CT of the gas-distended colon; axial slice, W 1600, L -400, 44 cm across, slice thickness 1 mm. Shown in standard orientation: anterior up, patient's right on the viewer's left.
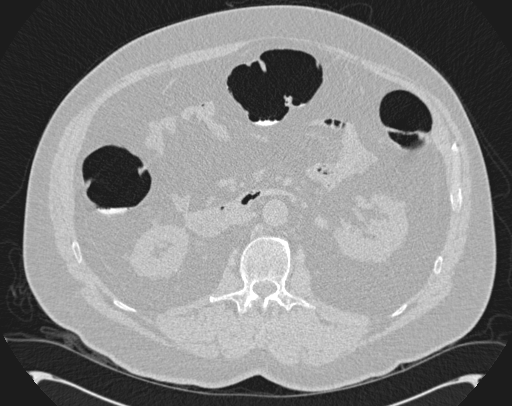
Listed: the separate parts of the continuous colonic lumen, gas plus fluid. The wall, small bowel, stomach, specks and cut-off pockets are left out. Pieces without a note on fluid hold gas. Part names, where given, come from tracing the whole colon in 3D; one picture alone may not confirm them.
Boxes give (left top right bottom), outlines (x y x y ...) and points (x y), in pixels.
The fluid lies against the posterior wall of the bowel, so the patient is supine.
The slice lies about 8 cm above the iliac crests. 4 separate pieces of colon lumen.
1. Ascending colon, on the patient's right: (83 146 150 213); 4.2 cm wide; about 5% fluid, contrast-tagged, about 310 HU, up to 6 mm deep, fluid at (100 207 128 213).
2. Transverse colon, near the midline: outline (273 50 310 55 316 68 321 68 321 82 305 102 294 104 293 97 284 94 283 104 288 108 276 123 255 124 249 118 249 111 229 89 228 77 236 67 250 67 254 62 265 73 266 64 260 56); 3.8 cm wide; under 5% fluid, contrast-tagged, about 450 HU, up to 7 mm deep, fluid at (254 118 277 125).
3. Descending colon, on the patient's left: (380 90 431 131); 3.3 cm wide.
4. Descending colon, on the patient's left: (389 133 417 146); 1.0 cm wide.